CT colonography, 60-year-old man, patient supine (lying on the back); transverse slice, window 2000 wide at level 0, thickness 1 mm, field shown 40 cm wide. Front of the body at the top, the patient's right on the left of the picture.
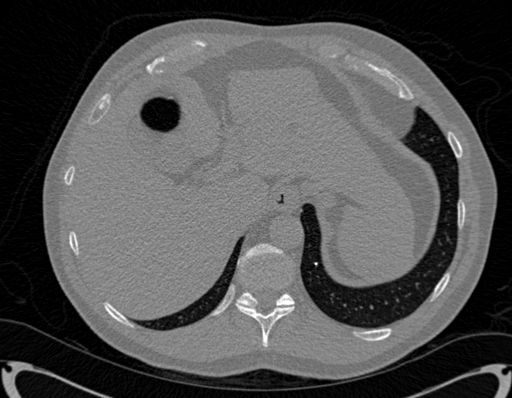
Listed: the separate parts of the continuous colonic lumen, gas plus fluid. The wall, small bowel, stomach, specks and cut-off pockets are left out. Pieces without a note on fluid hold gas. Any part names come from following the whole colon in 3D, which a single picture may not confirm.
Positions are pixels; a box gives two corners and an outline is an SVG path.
Level: about 18 cm above the top of the iliac crests. Colon lumen: one piece.
1. Right colic (hepatic) flexure, on the patient's right: x1=141 y1=98 x2=178 y2=130; 2.4 cm wide.